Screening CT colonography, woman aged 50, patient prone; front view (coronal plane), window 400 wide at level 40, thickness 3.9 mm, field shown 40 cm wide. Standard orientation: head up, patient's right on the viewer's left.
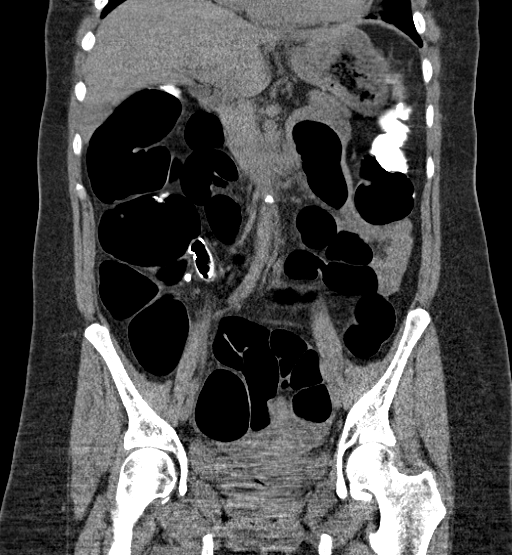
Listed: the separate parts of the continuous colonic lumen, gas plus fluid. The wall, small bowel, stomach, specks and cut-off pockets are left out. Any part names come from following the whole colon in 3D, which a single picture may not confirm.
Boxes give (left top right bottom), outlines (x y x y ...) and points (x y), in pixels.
8 separate pieces of colon lumen.
| Part | Side | Place | Width | Content |
| --- | --- | --- | --- | --- |
| transverse colon near the hepatic flexure | on the patient's right | outline (146 91 160 91 179 103 178 114 164 133 147 143 135 144 130 150 133 156 165 150 168 165 164 181 157 187 104 201 95 192 89 171 91 140 127 101) | 3.8 cm | gas-filled; some tagged residue lies along the wall |
| cecum-ascending junction | on the patient's right | (100 196 199 263) | 4.6 cm | gas, with bright residue at its wall |
| sigmoid colon | on the patient's right | (100 261 155 313) | 3.4 cm | no fluid |
| sigmoid colon | on the patient's right | (129 301 187 372) | 4.2 cm | filled with gas |
| cecum | on the patient's right | (164 267 179 280) | 0.7 cm | filled with gas |
| upper rectum or lowest sigmoid colon | - | (196 371 248 439) | 4.0 cm | no fluid |
| sigmoid-descending junction | on the patient's left | (346 296 393 355) | 2.5 cm | no fluid |
| transverse colon | on the patient's left | outline (392 115 405 128 404 138 398 146 405 171 384 171 391 175 402 174 408 180 412 187 409 194 411 207 403 216 386 222 372 222 362 215 356 195 359 187 370 187 377 181 365 174 365 161 375 158 372 147 378 136 388 133 383 120) | 3.3 cm | fluid fills about 35%, contrast-tagged, about 2500 HU, fluid at (372 115 405 172) |